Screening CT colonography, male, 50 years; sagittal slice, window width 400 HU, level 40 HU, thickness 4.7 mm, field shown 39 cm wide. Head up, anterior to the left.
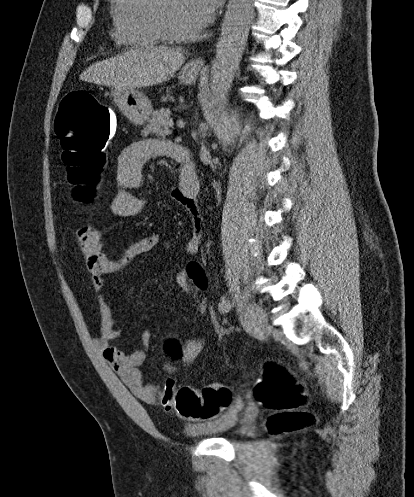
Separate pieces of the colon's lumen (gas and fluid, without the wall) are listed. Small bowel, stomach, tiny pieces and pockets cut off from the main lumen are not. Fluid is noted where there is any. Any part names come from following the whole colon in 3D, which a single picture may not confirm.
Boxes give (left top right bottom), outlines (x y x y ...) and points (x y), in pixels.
Position: supine (face up), as the fluid layers on the posterior side.
The plane lies 3 cm left of the midline. 6 separate pieces of colon lumen.
| Part | Place | Width | Content |
| --- | --- | --- | --- |
| colonic loop | outline (78 91 91 96 101 107 110 109 115 118 113 134 99 150 102 160 95 178 91 182 81 183 69 178 69 169 84 167 69 164 63 159 64 153 77 154 80 150 64 148 61 142 62 138 75 138 78 132 69 127 60 136 55 131 61 102 72 92) | 3.6 cm | fluid fills about 5%, tagged (820 HU), up to 7 mm deep, fluid at (108 110 115 136) |
| colonic loop | (78 190 87 196) | 0.6 cm | gas |
| colonic loop | (177 389 199 416) | 1.8 cm | gas |
| colonic loop | outline (205 389 211 389 217 394 219 393 220 389 225 389 229 393 229 398 226 405 221 400 219 400 216 406 216 411 206 417 203 417 201 414 206 405 206 395 204 392) | 1.3 cm | gas |
| colonic loop | (256 368 298 408) | 2.8 cm | gas-filled; some tagged residue lies along the wall |
| rectum | (269 413 309 431) | 1.5 cm | gas |